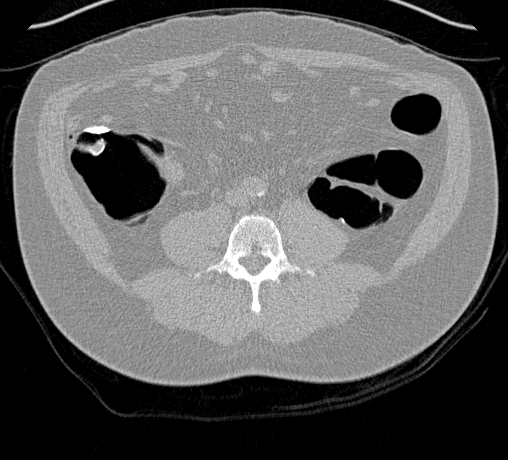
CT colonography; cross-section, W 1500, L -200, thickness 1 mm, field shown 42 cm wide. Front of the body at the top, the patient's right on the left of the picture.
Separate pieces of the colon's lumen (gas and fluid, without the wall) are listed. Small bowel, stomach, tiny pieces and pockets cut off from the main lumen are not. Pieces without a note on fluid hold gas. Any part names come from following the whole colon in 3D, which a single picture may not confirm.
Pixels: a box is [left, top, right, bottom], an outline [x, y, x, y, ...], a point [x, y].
The fluid lies against the front wall of the bowel, so the patient is prone (face down).
Level: about 2 cm above the top of the iliac crests. Colon lumen: 5 pieces.
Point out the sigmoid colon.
On the patient's left, [391, 94, 440, 133], 3.2 cm wide.
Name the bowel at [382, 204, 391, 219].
Descending colon, 0.6 cm wide.
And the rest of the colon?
Cecum near the ascending colon, on the patient's right, outline [92, 127, 105, 127, 114, 135, 137, 135, 161, 144, 162, 151, 158, 152, 134, 140, 164, 183, 153, 206, 126, 218, 114, 218, 96, 199, 71, 160, 74, 149, 96, 157, 106, 147, 108, 142, 101, 136, 93, 142, 78, 140, 85, 129], 5.2 cm wide, a little fluid, contrast-tagged, about 1280 HU, up to 7 mm deep, fluid at [84, 127, 109, 134].
Descending colon, on the patient's left, outline [317, 178, 326, 179, 330, 190, 346, 186, 360, 191, 373, 201, 377, 200, 380, 216, 368, 225, 353, 227, 342, 216, 332, 217, 316, 208, 308, 195, 308, 190], 2.7 cm wide.
Sigmoid-descending junction, on the patient's left, outline [387, 150, 403, 151, 412, 156, 420, 166, 420, 182, 415, 191, 405, 198, 386, 191, 379, 185, 377, 178, 368, 184, 327, 173, 330, 166, 360, 156, 373, 155, 375, 162, 379, 153], 3.6 cm wide.
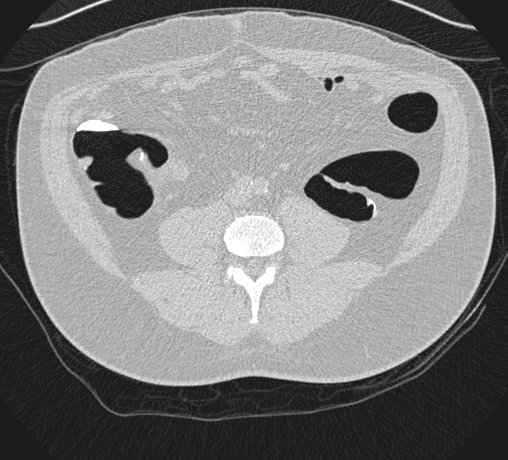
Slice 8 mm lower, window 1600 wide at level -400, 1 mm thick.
Colon lumen: 4 pieces.
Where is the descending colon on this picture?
On the patient's left, outline [317, 174, 333, 188, 363, 196, 366, 206, 372, 206, 370, 217, 353, 220, 338, 216, 319, 205, 304, 190, 309, 180], 2.1 cm wide, gas, with bright residue at its wall.
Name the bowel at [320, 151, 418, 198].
Sigmoid-descending junction, 3.8 cm wide.
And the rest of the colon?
Cecum near the ascending colon, on the patient's right, outline [92, 120, 114, 126, 122, 133, 154, 139, 166, 150, 167, 157, 159, 166, 153, 165, 141, 146, 124, 159, 140, 172, 152, 194, 150, 205, 138, 216, 122, 216, 116, 207, 104, 203, 95, 188, 103, 182, 92, 179, 87, 172, 93, 156, 78, 156, 75, 151, 73, 141, 77, 128], 3.5 cm wide, fluid fills about 5%, tagged (2090 HU), up to 10 mm deep, fluid at [77, 120, 117, 131].
Sigmoid colon, on the patient's left, [388, 93, 436, 132], 3.1 cm wide.
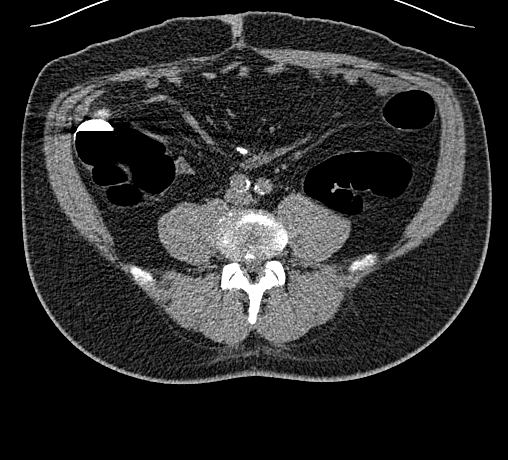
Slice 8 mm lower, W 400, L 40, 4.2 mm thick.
The open lumen of the colon shows in 4 places.
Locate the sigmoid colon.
On the patient's left, [385, 91, 432, 126], 2.9 cm wide.
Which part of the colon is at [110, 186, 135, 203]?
Cecum-ascending junction, 1.3 cm wide.
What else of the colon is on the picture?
Cecum near the ascending colon, on the patient's right, outline [91, 120, 108, 123, 110, 129, 105, 132, 111, 134, 110, 141, 126, 128, 160, 144, 163, 148, 160, 157, 166, 157, 172, 163, 170, 182, 159, 191, 149, 190, 140, 184, 135, 166, 124, 158, 107, 165, 116, 169, 123, 180, 97, 182, 94, 170, 98, 166, 85, 161, 77, 147, 77, 129], 2.8 cm wide, 10% of it is fluid, contrast-tagged, about 2850 HU, up to 10 mm deep, fluid at [77, 120, 110, 131].
Descending colon near the sigmoid colon, on the patient's left, outline [354, 153, 390, 154, 402, 160, 409, 172, 400, 191, 382, 194, 371, 187, 356, 188, 351, 181, 342, 186, 334, 180, 329, 188, 330, 194, 338, 190, 349, 192, 351, 206, 356, 198, 360, 200, 357, 210, 343, 211, 305, 190, 305, 181, 312, 169, 334, 157], 3.3 cm wide.